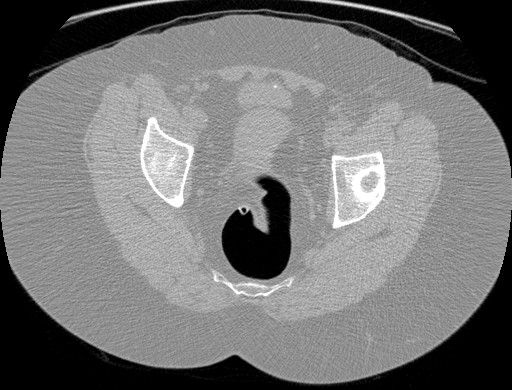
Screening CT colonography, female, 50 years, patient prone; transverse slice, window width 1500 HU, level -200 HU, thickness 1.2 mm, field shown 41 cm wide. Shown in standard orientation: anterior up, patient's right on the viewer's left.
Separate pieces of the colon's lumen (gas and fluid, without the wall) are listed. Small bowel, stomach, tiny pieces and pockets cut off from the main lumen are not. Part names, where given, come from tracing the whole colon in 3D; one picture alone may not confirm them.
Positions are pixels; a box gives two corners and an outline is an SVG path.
Level: about 11 cm below the iliac crests. The open lumen of the colon shows in one place.
1. Rectum near the sigmoid colon, near the midline: outline M264 178L278 182L288 194L290 248L285 266L278 274L259 278L243 274L232 265L224 251L222 232L230 216L238 210L241 215L249 211L252 225L269 234L270 214L263 201L268 191L258 182Z; 3.6 cm wide; gas-filled, no fluid.